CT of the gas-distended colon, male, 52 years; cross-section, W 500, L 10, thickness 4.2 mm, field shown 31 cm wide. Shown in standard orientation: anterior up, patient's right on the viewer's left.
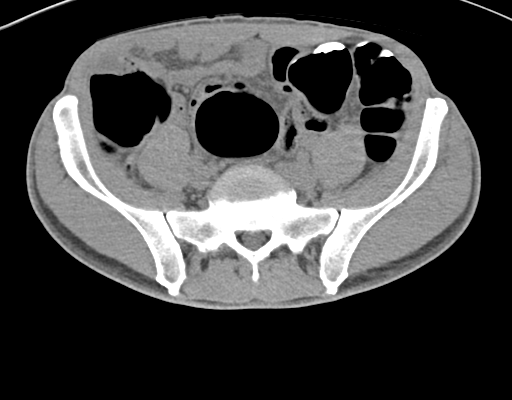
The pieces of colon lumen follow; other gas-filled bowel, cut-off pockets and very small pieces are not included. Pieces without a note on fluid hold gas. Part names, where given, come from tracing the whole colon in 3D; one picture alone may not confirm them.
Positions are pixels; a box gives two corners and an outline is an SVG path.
Position: prone, as the fluid layers on the anterior side.
The slice lies about 4 cm below the iliac crests. 7 separate pieces of colon lumen.
1. Cecum, on the patient's right: x1=91 y1=55 x2=168 y2=145; 3.8 cm wide; fluid fills about 20%, not tagged, about 40 HU, up to 14 mm deep, fluid at x1=91 y1=55 x2=145 y2=77.
2. Sigmoid colon, near the midline: x1=197 y1=92 x2=277 y2=154; 3.7 cm wide.
3. Sigmoid colon, on the patient's left: x1=290 y1=44 x2=350 y2=108; 3.0 cm wide; 10% of it is fluid, contrast-tagged, about 1380 HU, up to 7 mm deep, fluid at x1=313 y1=44 x2=343 y2=54.
4. Sigmoid colon, on the patient's left: x1=356 y1=44 x2=378 y2=70; 0.8 cm wide.
5. Sigmoid colon near the descending colon, on the patient's left: outline M384 51L391 52L390 56L408 73L410 81L405 84V90L400 95H385L378 101L364 103L360 96L366 84L364 73L385 57L382 55Z; 2.1 cm wide; 5% of it is fluid, contrast-tagged, about 1120 HU, up to 4 mm deep, fluid at x1=382 y1=51 x2=391 y2=57.
6. Junction of the sigmoid and descending colon, on the patient's left: x1=362 y1=109 x2=401 y2=130; 1.3 cm wide.
7. Junction of the sigmoid and descending colon, on the patient's left: x1=366 y1=136 x2=394 y2=159; 1.4 cm wide.